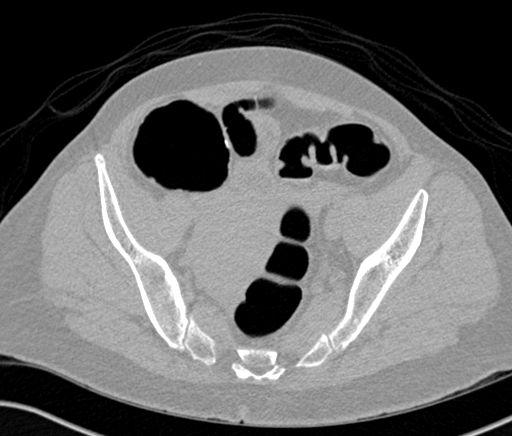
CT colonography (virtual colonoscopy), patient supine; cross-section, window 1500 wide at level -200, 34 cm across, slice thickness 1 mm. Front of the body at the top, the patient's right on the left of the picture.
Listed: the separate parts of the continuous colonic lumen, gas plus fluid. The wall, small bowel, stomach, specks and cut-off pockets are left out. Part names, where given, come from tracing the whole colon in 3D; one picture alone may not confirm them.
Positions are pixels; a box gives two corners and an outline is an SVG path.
Height: about 8 cm below the top of the iliac crests. Colon lumen: 5 pieces.
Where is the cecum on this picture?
On the patient's right, x1=134 y1=101 x2=228 y2=190, 5.5 cm wide, no fluid.
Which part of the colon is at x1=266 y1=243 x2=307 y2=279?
Sigmoid colon near the rectum, 2.1 cm wide, filled with gas.
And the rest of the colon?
Upper rectum or lowest sigmoid colon, near the midline, x1=235 y1=279 x2=300 y2=335, 3.0 cm wide, gas only.
Sigmoid colon, on the patient's left, outline M349 124L368 128L372 142L387 149L388 159L383 166L366 175L353 173L347 168L349 156L344 153L338 161L337 149L331 141L328 143L331 161L320 162L312 141L306 149L307 155L302 153L299 159L303 167L311 170V174L302 177L280 174L286 163L279 157L290 140L303 138L307 134L322 144L328 140L331 129Z, 2.2 cm wide, filled with gas.
Sigmoid colon, on the patient's left, x1=281 y1=209 x2=308 y2=240, 1.8 cm wide, filled with gas.
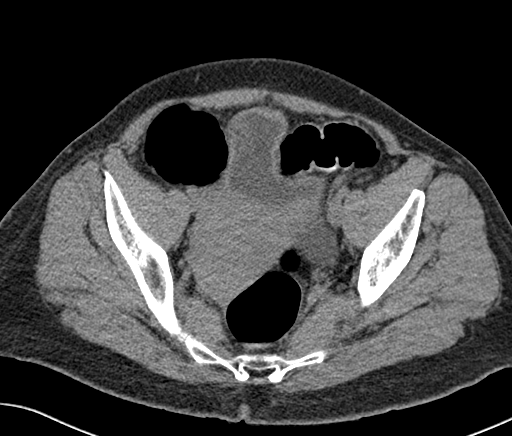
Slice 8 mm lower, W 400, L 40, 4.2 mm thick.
The open lumen of the colon shows in 3 places.
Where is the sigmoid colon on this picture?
On the patient's left, x1=282 y1=124 x2=373 y2=170, 2.1 cm wide, filled with gas.
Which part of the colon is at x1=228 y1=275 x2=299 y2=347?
Upper rectum or lowest sigmoid colon, 3.6 cm wide, a trace of fluid.
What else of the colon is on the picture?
Cecum, on the patient's right, x1=149 y1=107 x2=226 y2=181, 4.4 cm wide, gas-filled, no fluid.
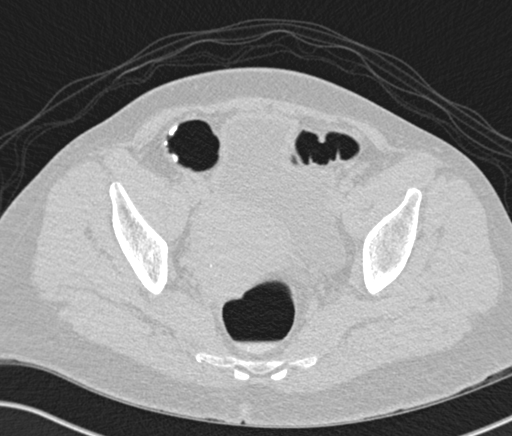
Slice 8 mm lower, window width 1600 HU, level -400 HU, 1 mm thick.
Colon lumen: 3 pieces.
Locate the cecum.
On the patient's right, x1=168 y1=120 x2=218 y2=170, 2.7 cm wide, gas, with bright residue at its wall.
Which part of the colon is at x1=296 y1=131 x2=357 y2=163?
Sigmoid colon, 1.4 cm wide, filled with gas.
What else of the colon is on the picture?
Upper rectum or lowest sigmoid colon, near the midline, x1=223 y1=283 x2=293 y2=352, 3.7 cm wide, fluid fills about 5%, about 140 HU, up to 9 mm deep, fluid at x1=252 y1=340 x2=277 y2=352.